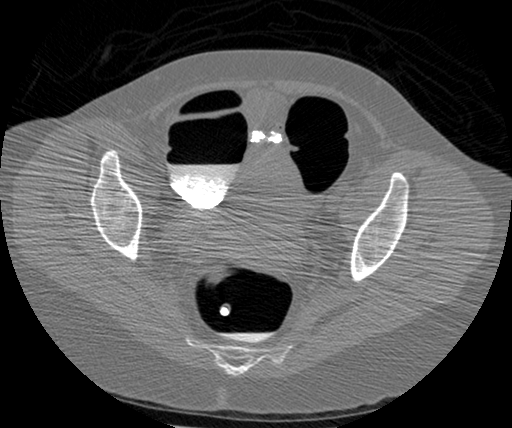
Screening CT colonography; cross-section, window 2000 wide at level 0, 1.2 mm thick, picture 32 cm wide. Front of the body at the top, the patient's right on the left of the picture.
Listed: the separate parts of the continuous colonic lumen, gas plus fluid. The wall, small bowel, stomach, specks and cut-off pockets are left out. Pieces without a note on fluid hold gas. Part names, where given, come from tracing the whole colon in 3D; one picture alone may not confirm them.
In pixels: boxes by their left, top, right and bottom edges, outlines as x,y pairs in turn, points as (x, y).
Position: supine (lying on the back), as the fluid layers on the back side.
Level: about 10 cm below the top of the iliac crests. The open lumen of the colon shows in 4 places.
1. Cecum near the ascending colon, on the patient's right: (l=167, t=113, r=246, b=209); 4.3 cm wide; about 40% fluid, contrast-tagged, about 1320 HU, up to 31 mm deep, fluid at (l=168, t=161, r=241, b=209).
2. Upper cecum or lowest ascending colon, on the patient's right: outline (218,91,232,91,238,96,240,102,235,106,213,110,190,111,184,113,180,111,186,103,194,98); 1.1 cm wide.
3. Rectum, near the midline: (l=197, t=269, r=291, b=341); 4.3 cm wide; fluid fills about 10%, tagged bright, near 670 HU, up to 8 mm deep, fluid at (l=219, t=330, r=275, b=341).
4. Sigmoid colon, on the patient's left: (l=286, t=97, r=347, b=192); 3.4 cm wide.